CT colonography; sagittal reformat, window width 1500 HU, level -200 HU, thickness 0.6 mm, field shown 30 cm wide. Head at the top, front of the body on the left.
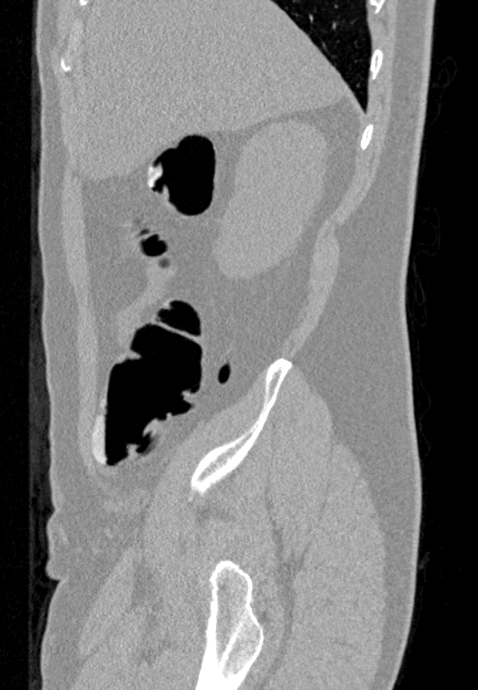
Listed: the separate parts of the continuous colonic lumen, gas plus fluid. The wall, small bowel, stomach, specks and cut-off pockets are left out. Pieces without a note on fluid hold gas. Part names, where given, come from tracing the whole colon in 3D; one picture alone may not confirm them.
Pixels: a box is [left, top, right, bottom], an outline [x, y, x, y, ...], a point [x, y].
Position: prone (lying on the front), as the fluid layers on the anterior side.
The plane lies 11 cm right of the midline. The open lumen of the colon shows in 5 places.
1. Cecum near the ascending colon: outline [147, 324, 197, 344, 198, 387, 195, 391, 189, 387, 180, 392, 182, 400, 189, 403, 187, 410, 177, 414, 167, 411, 164, 419, 155, 416, 147, 422, 141, 432, 142, 437, 148, 435, 149, 439, 145, 449, 137, 451, 139, 444, 127, 443, 123, 458, 113, 464, 99, 462, 92, 434, 101, 412, 100, 403, 108, 394, 113, 367, 142, 357, 132, 344, 137, 331]; 3.9 cm wide; fluid fills about 10%, tagged bright, near 260 HU, up to 10 mm deep, fluid at [92, 395, 107, 463].
2. Transverse colon: [142, 235, 165, 255]; 1.1 cm wide.
3. Right colic (hepatic) flexure: [147, 136, 214, 214]; 3.2 cm wide; about 5% fluid, tagged bright, near 390 HU, up to 8 mm deep, fluid at [147, 172, 158, 186].
4. Ascending colon: [159, 302, 199, 333]; 1.6 cm wide.
5. Cecum: [219, 366, 228, 381]; 0.6 cm wide.